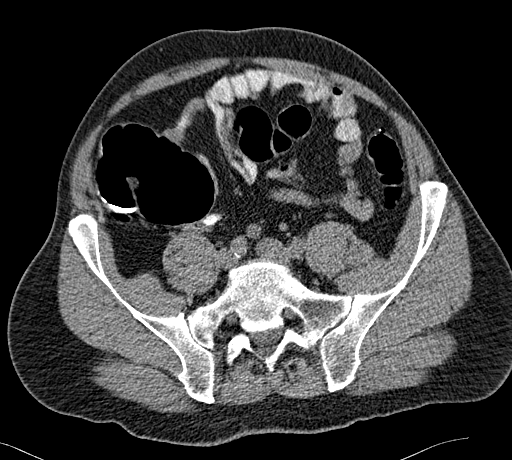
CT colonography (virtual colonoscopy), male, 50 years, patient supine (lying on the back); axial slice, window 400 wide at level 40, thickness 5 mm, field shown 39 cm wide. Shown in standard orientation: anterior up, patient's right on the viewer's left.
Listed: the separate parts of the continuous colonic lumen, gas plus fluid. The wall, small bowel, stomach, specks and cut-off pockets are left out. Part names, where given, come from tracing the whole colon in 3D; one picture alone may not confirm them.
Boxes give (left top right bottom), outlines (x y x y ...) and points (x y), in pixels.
The slice lies about 6 cm below the top of the iliac crests. 5 separate pieces of colon lumen.
Cecum near the ascending colon, on the patient's right, at (98 125 212 223): 5.1 cm wide, gas-filled; some tagged residue lies along the wall. Sigmoid colon, near the midline, at (239 109 270 159): 2.0 cm wide, gas only. Sigmoid colon, near the midline, at (275 133 288 149): 1.0 cm wide, no fluid. Sigmoid colon, on the patient's left, at (279 106 309 133): 1.9 cm wide, no fluid. Sigmoid colon, on the patient's left, at outline (382 129 381 134 392 141 397 150 398 159 400 161 400 166 396 172 400 174 400 180 398 182 389 183 382 180 382 178 392 173 385 170 380 171 376 162 379 158 372 155 370 152 371 140 380 135): 1.6 cm wide, filled with gas.